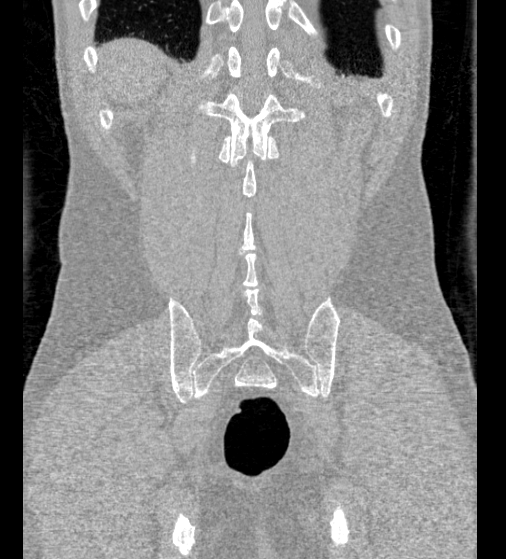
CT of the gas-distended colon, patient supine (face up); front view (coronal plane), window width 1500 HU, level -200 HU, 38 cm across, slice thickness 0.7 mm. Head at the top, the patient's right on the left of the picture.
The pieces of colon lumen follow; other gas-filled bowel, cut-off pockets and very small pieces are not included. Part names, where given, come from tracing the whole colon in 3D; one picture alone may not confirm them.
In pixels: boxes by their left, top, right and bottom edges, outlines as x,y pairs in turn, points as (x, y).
Colon lumen: one piece.
1. Rectum, near the midline: (l=225, t=397, r=289, b=474); 4.5 cm wide; gas-filled, no fluid.